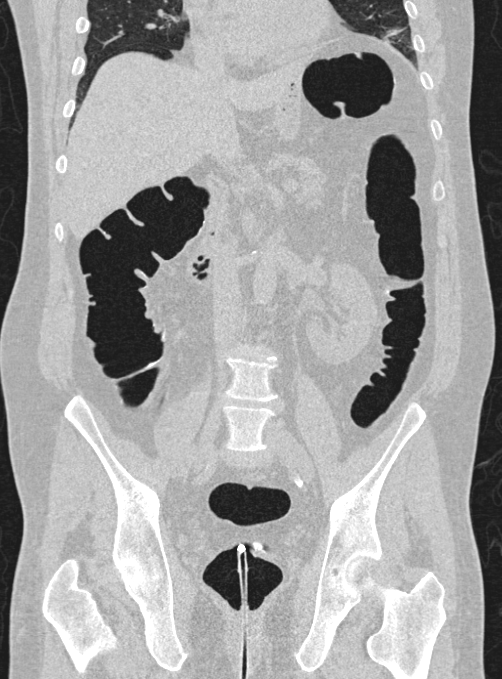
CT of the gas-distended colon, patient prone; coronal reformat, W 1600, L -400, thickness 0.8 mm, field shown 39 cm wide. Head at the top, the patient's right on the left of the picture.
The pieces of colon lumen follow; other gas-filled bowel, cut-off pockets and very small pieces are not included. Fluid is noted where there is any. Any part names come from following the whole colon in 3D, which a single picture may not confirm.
In pixels: boxes by their left, top, right and bottom edges, outlines as x,y pairs in turn, points as (x, y).
The open lumen of the colon shows in 8 places.
Ascending colon near the hepatic flexure, on the patient's right, at outline (176,177,188,178,207,193,201,225,172,257,165,259,150,251,158,263,151,276,138,267,133,269,145,284,136,290,144,299,144,318,150,320,152,331,159,335,161,354,139,369,111,377,104,371,105,364,95,356,96,342,87,335,89,306,96,301,90,300,93,295,87,278,91,273,83,272,80,248,95,229,106,240,112,238,100,225,117,210,123,210,135,225,144,226,127,207,128,202,142,190,156,186,172,201,174,197,164,185): 4.7 cm wide, gas, with bright residue at its wall. Cecum near the ascending colon, on the patient's right, at outline (154,368,156,369,156,375,152,387,147,395,137,405,130,405,126,403,122,394,123,388,119,385,119,383): 1.9 cm wide. Rectum, near the midline, at outline (236,546,237,561,235,569,238,575,240,596,238,609,233,607,226,598,203,579,207,566,220,553): 2.4 cm wide. Sigmoid colon near the rectum, near the midline, at (l=209, t=483, r=289, b=524): 2.8 cm wide. Rectum, near the midline, at outline (245,545,249,546,248,551,254,558,272,563,281,572,281,580,279,583,263,596,258,606,252,609,248,602,248,571,252,567,248,566): 2.4 cm wide. Splenic flexure, on the patient's left, at (l=303, t=52, r=392, b=118): 4.0 cm wide. Descending colon near the sigmoid colon, on the patient's left, at outline (418,284,422,286,424,322,400,389,383,412,366,426,359,425,351,415,352,405,364,386,374,385,371,380,374,373,386,376,382,371,387,368,383,360,392,357,385,350,394,347,382,340,383,330,393,321,386,307,387,302,396,299,390,293): 2.6 cm wide. Descending colon, on the patient's left, at (l=366, t=135, r=423, b=279): 3.7 cm wide.